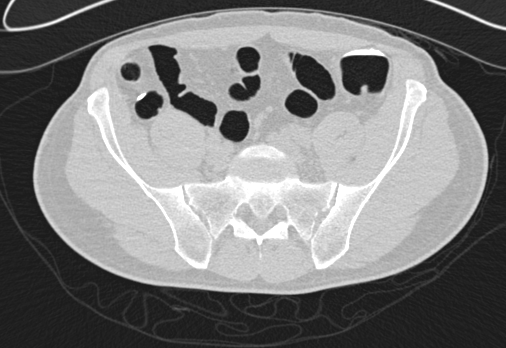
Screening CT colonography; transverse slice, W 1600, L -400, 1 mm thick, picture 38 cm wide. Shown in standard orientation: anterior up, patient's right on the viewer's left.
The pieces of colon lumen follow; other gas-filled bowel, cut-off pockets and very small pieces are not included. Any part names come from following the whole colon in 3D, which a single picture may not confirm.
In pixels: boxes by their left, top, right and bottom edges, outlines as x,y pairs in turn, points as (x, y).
Position: prone, as the fluid layers on the front side.
Height: about 6 cm below the top of the iliac crests. One piece of colon lumen.
| Part | Side | Place | Width | Content |
| --- | --- | --- | --- | --- |
| sigmoid colon near the descending colon | on the patient's left | (l=341, t=49, r=387, b=93) | 2.6 cm | 15% of it is fluid, tagged bright, near 910 HU, up to 7 mm deep, fluid at (l=345, t=49, r=384, b=57) |